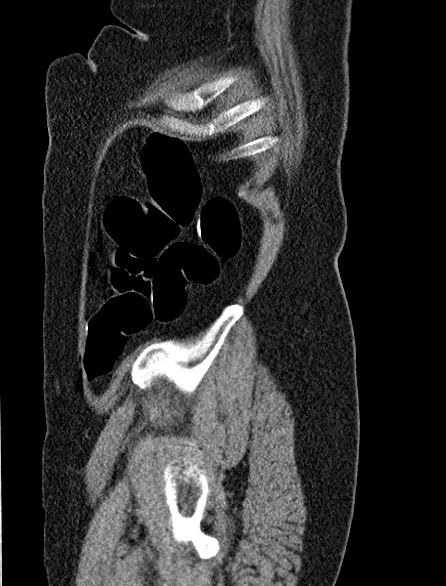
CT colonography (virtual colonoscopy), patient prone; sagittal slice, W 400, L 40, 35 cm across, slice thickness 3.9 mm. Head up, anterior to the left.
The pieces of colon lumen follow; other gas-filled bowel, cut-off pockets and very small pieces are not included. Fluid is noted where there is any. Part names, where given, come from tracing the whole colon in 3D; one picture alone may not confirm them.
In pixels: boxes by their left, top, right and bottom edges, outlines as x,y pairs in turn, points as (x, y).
The plane lies 13 cm left of the midline. The open lumen of the colon shows in 5 places.
1. Colonic loop: outline (131,293,147,303,151,318,137,330,126,332,120,329,118,334,124,341,110,367,105,372,90,375,85,360,90,321,109,301); 2.8 cm wide.
2. Colonic loop: outline (121,198,135,202,149,221,152,219,150,207,154,208,177,226,176,234,168,238,152,255,138,255,122,247,108,232,104,221,108,206); 3.0 cm wide.
3. Colonic loop: (l=142, t=134, r=200, b=223); 3.8 cm wide.
4. Colonic loop: outline (176,244,203,249,216,262,216,272,211,279,198,281,189,278,185,268,180,265,178,270,185,282,182,287,184,301,176,315,162,319,156,315,154,279,160,258); 2.4 cm wide.
5. Colonic loop: (l=198, t=201, r=239, b=255); 2.9 cm wide; a little fluid, tagged bright, near 590 HU, up to 3 mm deep, fluid at (l=198, t=221, r=201, b=234).